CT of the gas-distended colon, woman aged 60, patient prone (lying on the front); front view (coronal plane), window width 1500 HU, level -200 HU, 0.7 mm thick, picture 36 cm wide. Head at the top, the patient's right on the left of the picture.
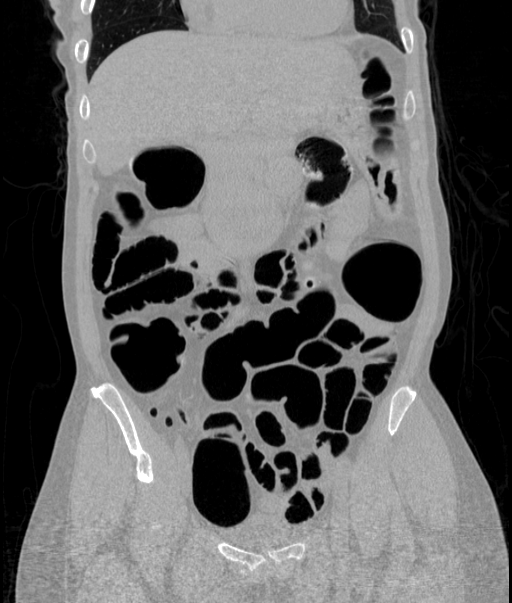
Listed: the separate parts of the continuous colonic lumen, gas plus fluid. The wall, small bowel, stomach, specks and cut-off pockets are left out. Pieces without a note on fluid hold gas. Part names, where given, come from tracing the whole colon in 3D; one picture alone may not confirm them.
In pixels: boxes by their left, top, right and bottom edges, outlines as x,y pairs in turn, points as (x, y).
10 separate pieces of colon lumen.
Loop of colon, on the patient's right, at (l=110, t=317, r=184, b=392): 3.8 cm wide. Loop of colon, on the patient's right, at outline (121,193,130,193,138,200,138,206,142,210,142,215,136,221,133,221,126,216,124,209,121,206,118,199,118,196): 1.2 cm wide. Loop of colon, on the patient's right, at (l=133, t=149, r=204, b=208): 3.9 cm wide. Loop of colon, near the midline, at (l=193, t=439, r=249, b=526): 3.8 cm wide. Loop of colon, across the midline, at outline (319,291,332,297,333,314,315,336,302,340,288,359,254,366,243,360,245,380,235,396,220,399,209,393,203,382,203,367,207,349,216,340,251,321,261,322,268,329,274,313,290,308,298,314,298,303): 2.9 cm wide. Loop of colon, on the patient's left, at outline (284,365,297,366,316,375,321,391,321,405,315,422,302,427,293,421,286,411,286,395,279,399,253,395,252,380,257,373): 2.4 cm wide. Loop of colon, on the patient's left, at outline (311,138,323,139,342,149,344,155,339,159,339,163,347,166,346,169,350,172,350,178,344,189,338,193,338,196,333,195,324,203,312,202,307,196,310,182,323,179,321,170,318,167,316,170,315,167,310,167,308,170,295,154,299,144): 2.1 cm wide, a trace of fluid. Loop of colon, on the patient's left, at (l=343, t=243, r=420, b=321): 4.9 cm wide. Loop of colon, on the patient's left, at (l=362, t=59, r=389, b=93): 1.5 cm wide. Loop of colon, on the patient's left, at (l=371, t=110, r=392, b=120): 0.6 cm wide.